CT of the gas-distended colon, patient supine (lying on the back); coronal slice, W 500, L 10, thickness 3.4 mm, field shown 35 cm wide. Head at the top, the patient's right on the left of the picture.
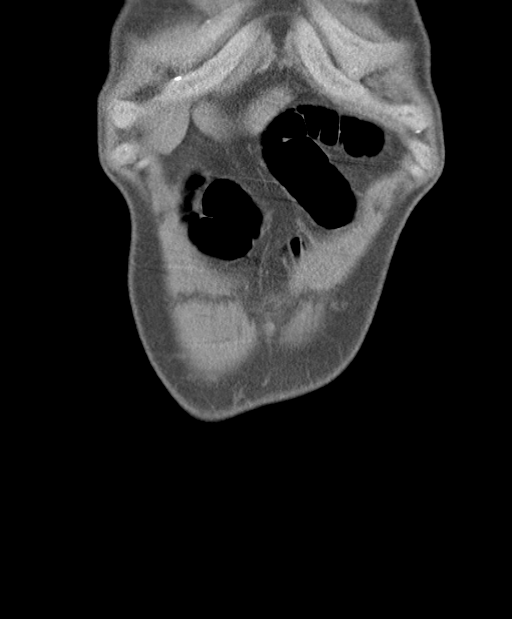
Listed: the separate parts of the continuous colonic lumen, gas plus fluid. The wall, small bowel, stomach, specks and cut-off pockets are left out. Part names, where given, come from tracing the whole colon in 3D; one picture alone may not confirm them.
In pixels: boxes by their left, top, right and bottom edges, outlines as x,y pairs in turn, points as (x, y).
The open lumen of the colon shows in 4 places.
1. Transverse colon, near the midline: (l=195, t=181, r=256, b=256); 2.9 cm wide; no fluid.
2. Transverse colon, on the patient's left: outline (288,112,300,117,305,133,281,135,279,142,306,137,347,186,351,207,337,225,317,220,270,166,266,153,269,133,276,120); 3.3 cm wide; no fluid.
3. Transverse colon, on the patient's left: (l=305, t=108, r=336, b=141); 1.2 cm wide; filled with gas.
4. Transverse colon, on the patient's left: (l=341, t=121, r=380, b=154); 1.9 cm wide; gas-filled, no fluid.